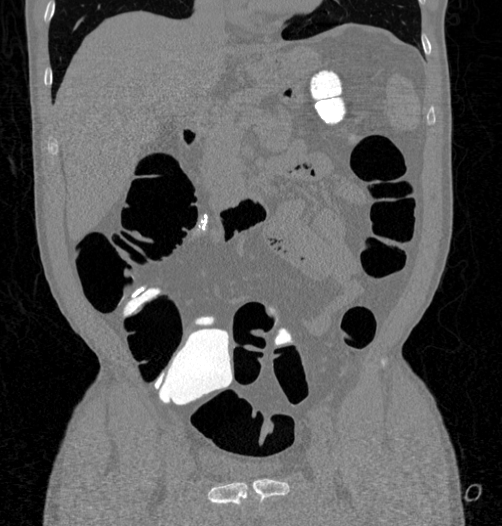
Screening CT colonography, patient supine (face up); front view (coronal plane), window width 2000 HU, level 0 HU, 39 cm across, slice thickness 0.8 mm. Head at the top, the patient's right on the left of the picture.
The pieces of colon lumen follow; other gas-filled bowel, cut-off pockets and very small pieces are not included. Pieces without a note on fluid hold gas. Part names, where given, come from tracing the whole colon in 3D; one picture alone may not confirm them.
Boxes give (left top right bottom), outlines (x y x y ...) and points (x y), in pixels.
15 separate pieces of colon lumen.
Ascending colon, on the patient's right, at outline (93 232 102 234 117 255 130 266 125 266 122 274 125 278 130 277 131 281 122 287 122 294 114 308 106 312 97 309 86 297 76 263 81 250 77 246 85 236): 3.4 cm wide. Ascending colon, on the patient's right, at outline (114 234 117 235 128 246 139 253 145 259 145 261 141 263 132 259 131 254 129 252 113 241 113 239 115 238): 0.7 cm wide. Ascending colon, on the patient's right, at (121 154 197 259): 4.7 cm wide. Ascending colon near the cecum, on the patient's right, at (124 287 181 381): 3.6 cm wide, about 15% fluid, contrast-tagged, about 950 HU, fluid at (124 287 168 314). Cecum, on the patient's right, at outline (205 328 217 328 226 333 230 368 226 384 181 405 161 400 156 382 190 342 192 335): 4.0 cm wide, fluid-filled, almost no gas, tagged (990 HU). Sigmoid colon, across the midline, at outline (227 390 250 405 252 419 258 411 261 414 257 439 260 447 267 435 274 432 275 424 271 419 276 414 286 415 293 422 290 445 266 455 234 452 220 447 193 425 192 415): 3.8 cm wide. Sigmoid colon, near the midline, at (233 302 273 347): 2.0 cm wide. Sigmoid colon, near the midline, at (234 347 262 384): 1.9 cm wide, gas-filled; some tagged residue lies along the wall. Sigmoid colon, on the patient's left, at (274 346 307 403): 2.1 cm wide. Descending colon running into the splenic flexure, on the patient's left, at (310 72 344 123): 2.3 cm wide, fluid-filled, almost no gas, tagged (1270 HU). Sigmoid-descending junction, on the patient's left, at (341 307 375 347): 2.4 cm wide. Descending colon, on the patient's left, at (350 135 405 180): 3.4 cm wide. Descending colon, on the patient's left, at (361 237 405 276): 2.5 cm wide. Descending colon, on the patient's left, at (369 181 411 198): 1.2 cm wide. Descending colon, on the patient's left, at (371 199 414 242): 2.8 cm wide.